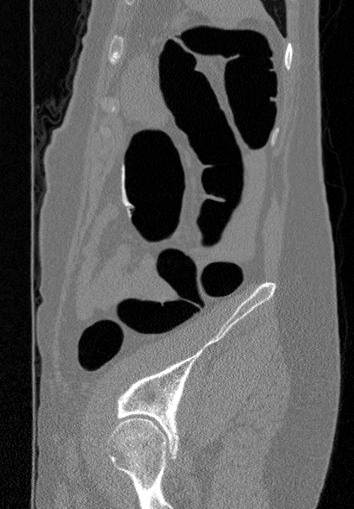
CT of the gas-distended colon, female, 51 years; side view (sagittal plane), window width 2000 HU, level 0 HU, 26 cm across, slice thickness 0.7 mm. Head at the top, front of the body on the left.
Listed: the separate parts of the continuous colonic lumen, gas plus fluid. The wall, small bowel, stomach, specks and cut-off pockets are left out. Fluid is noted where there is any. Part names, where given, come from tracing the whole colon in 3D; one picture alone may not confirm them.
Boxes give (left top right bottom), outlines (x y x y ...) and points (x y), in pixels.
Position: prone (face down), as the fluid layers on the front side.
The plane lies 10 cm left of the midline. Colon lumen: 5 pieces.
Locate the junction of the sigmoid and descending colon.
(201 262 242 296), 2.4 cm wide.
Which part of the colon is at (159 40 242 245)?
Transverse colon near the left colic (splenic) flexure, 3.3 cm wide.
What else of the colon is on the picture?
Sigmoid colon, (79 320 122 370), 2.7 cm wide.
Transverse colon, (121 130 184 241), 4.6 cm wide, fluid fills about 5%, tagged bright, near 630 HU, fluid at (121 169 134 207) and (127 210 132 218).
Descending colon running into the left colic (splenic) flexure, outline (200 27 250 30 267 41 272 64 268 70 274 72 276 80 275 96 268 100 274 103 275 115 261 147 250 147 244 140 226 91 226 65 240 54 226 57 192 50 180 37 185 31), 3.4 cm wide.